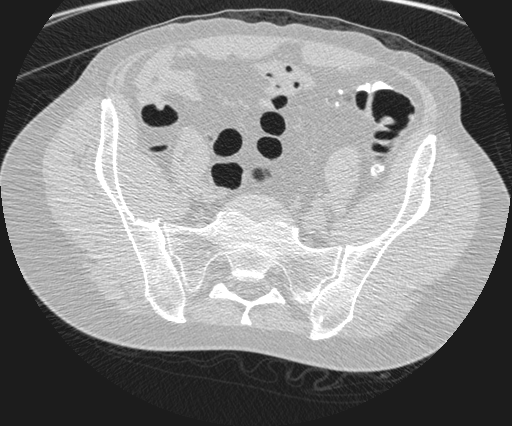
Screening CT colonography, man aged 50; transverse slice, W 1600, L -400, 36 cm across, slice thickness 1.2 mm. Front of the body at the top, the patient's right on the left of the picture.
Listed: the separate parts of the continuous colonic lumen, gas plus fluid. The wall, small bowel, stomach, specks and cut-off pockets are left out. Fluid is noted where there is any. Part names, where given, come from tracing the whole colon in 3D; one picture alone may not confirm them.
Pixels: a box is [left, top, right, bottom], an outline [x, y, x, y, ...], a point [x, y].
The fluid lies against the anterior wall of the bowel, so the patient is prone (lying on the front).
The slice lies about 6 cm below the iliac crests. One piece of colon lumen.
Colon, on the patient's left, at outline [378, 82, 391, 87, 393, 92, 405, 97, 413, 107, 413, 111, 406, 116, 407, 121, 404, 126, 391, 138, 375, 136, 378, 132, 390, 132, 392, 129, 389, 126, 394, 125, 397, 121, 387, 114, 375, 120, 372, 105, 375, 92, 365, 94, 363, 108, 357, 104, 356, 100, 356, 95, 359, 93, 358, 87]: 1.8 cm wide, fluid fills about 15%, contrast-tagged, about 1040 HU, up to 8 mm deep, fluid at [357, 82, 391, 93].
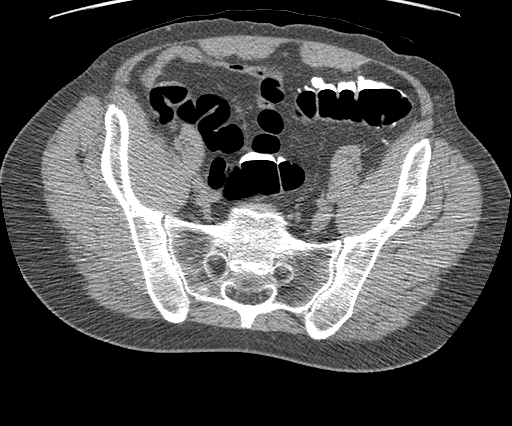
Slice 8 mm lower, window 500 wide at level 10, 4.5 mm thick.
3 separate pieces of colon lumen.
Colon, near the midline, at outline [251, 153, 269, 155, 278, 160, 282, 158, 290, 165, 295, 165, 302, 171, 301, 182, 296, 186, 285, 188, 280, 163, 275, 162, 277, 190, 266, 193, 255, 187, 248, 193, 230, 195, 227, 190, 230, 184, 228, 183, 237, 172, 244, 172, 241, 159]: 2.2 cm wide, fluid fills about 15%, contrast-tagged, about 1020 HU, up to 8 mm deep, fluid at [241, 153, 284, 163]. Colon, on the patient's left, at outline [313, 78, 315, 78, 315, 91, 313, 93, 314, 110, 310, 114, 307, 114, 299, 105, 298, 100, 300, 96, 306, 92, 306, 90, 304, 89, 305, 87, 308, 87, 311, 84]: 1.1 cm wide, about 25% fluid, tagged (670 HU), up to 10 mm deep, fluid at [304, 78, 315, 92]. Colon, on the patient's left, at outline [319, 78, 325, 84, 336, 86, 334, 99, 337, 104, 341, 100, 340, 84, 352, 82, 357, 88, 362, 78, 392, 87, 392, 90, 399, 94, 397, 97, 401, 102, 406, 100, 408, 109, 403, 115, 387, 123, 387, 114, 382, 111, 376, 124, 369, 123, 362, 116, 351, 118, 321, 114]: 2.4 cm wide, about 20% fluid, tagged (1110 HU), up to 10 mm deep, fluid at [318, 78, 336, 93] and [340, 78, 392, 92].
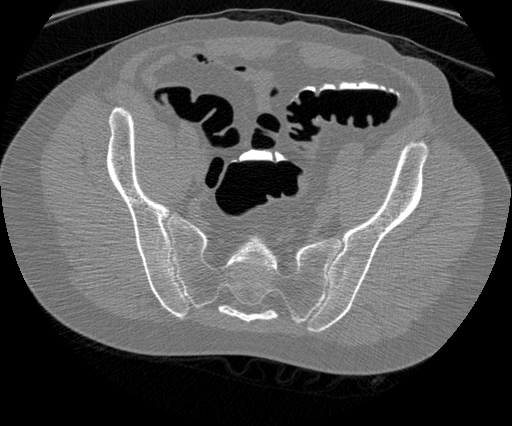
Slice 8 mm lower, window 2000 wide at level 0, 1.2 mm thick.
The open lumen of the colon shows in 2 places.
Colon, near the midline, at outline [252, 149, 277, 152, 299, 168, 296, 191, 289, 195, 281, 191, 276, 197, 266, 193, 264, 202, 245, 208, 238, 214, 228, 213, 219, 206, 215, 193, 232, 161]: 3.2 cm wide, 15% of it is fluid, contrast-tagged, about 1100 HU, up to 10 mm deep, fluid at [232, 149, 287, 163]. Colon, on the patient's left, at outline [361, 82, 397, 92, 396, 104, 385, 121, 374, 125, 374, 119, 368, 113, 365, 116, 367, 125, 361, 127, 355, 126, 353, 115, 349, 115, 343, 124, 334, 113, 330, 114, 329, 120, 318, 113, 310, 119, 311, 124, 318, 128, 310, 139, 291, 137, 290, 133, 299, 134, 292, 128, 302, 131, 304, 127, 298, 121, 288, 120, 287, 117, 294, 113, 287, 107, 293, 102, 298, 106, 301, 104, 299, 96, 303, 88]: 2.3 cm wide, fluid fills about 15%, tagged (1020 HU), fluid at [302, 82, 397, 96].